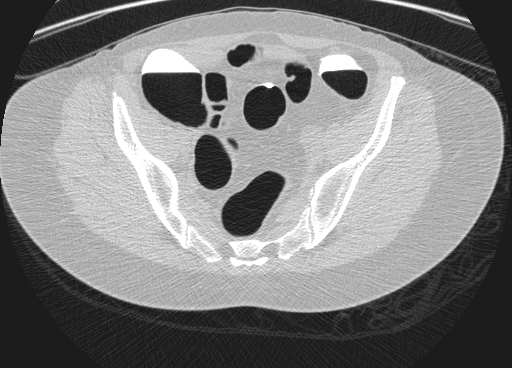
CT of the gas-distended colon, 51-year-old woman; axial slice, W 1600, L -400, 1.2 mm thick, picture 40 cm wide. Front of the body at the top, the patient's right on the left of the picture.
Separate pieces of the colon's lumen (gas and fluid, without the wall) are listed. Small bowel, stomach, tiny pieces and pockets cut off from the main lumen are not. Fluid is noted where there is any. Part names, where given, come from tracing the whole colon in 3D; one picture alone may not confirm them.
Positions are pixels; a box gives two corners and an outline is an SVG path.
The fluid lies against the front wall of the bowel, so the patient is prone.
The slice lies about 8 cm below the top of the iliac crests. 5 separate pieces of colon lumen.
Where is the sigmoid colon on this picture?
On the patient's right, x1=195 y1=135 x2=230 y2=188, 2.8 cm wide; sigmoid colon near the rectum, near the midline, outline M269 171L279 175L283 184L260 225L248 234L231 233L223 223L222 212L225 204L256 177Z, 3.1 cm wide; near the midline, x1=244 y1=86 x2=284 y2=129, 2.8 cm wide, gas-filled; some tagged residue lies along the wall; on the patient's left, x1=321 y1=55 x2=366 y2=98, 2.7 cm wide, fluid fills about 40%, tagged bright, near 1050 HU, up to 15 mm deep, fluid at x1=321 y1=55 x2=361 y2=73.
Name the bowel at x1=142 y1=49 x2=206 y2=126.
Cecum, 4.4 cm wide, 30% of it is fluid, contrast-tagged, about 1050 HU, up to 20 mm deep, fluid at x1=142 y1=49 x2=198 y2=74.